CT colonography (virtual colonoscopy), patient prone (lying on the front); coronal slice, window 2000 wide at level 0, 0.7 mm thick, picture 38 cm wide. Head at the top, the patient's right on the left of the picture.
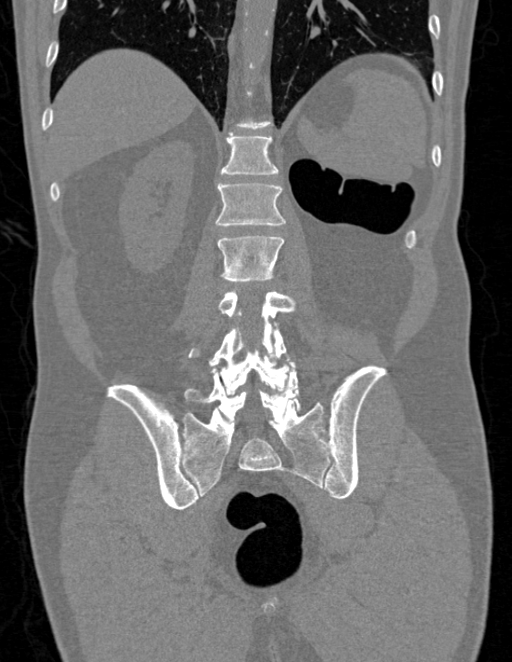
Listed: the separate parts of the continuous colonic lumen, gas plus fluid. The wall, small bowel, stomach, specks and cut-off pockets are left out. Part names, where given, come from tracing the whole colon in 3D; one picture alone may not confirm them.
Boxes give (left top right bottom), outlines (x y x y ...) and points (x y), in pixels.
The open lumen of the colon shows in 2 places.
Colon, near the midline, at (227 493 301 586): 4.1 cm wide, gas-filled, no fluid. Colon, on the patient's left, at outline (300 160 311 160 323 171 326 168 335 171 341 177 339 195 346 180 389 185 392 193 397 184 408 184 413 197 407 216 388 233 350 222 319 219 298 203 292 190 290 168): 3.4 cm wide, gas only.